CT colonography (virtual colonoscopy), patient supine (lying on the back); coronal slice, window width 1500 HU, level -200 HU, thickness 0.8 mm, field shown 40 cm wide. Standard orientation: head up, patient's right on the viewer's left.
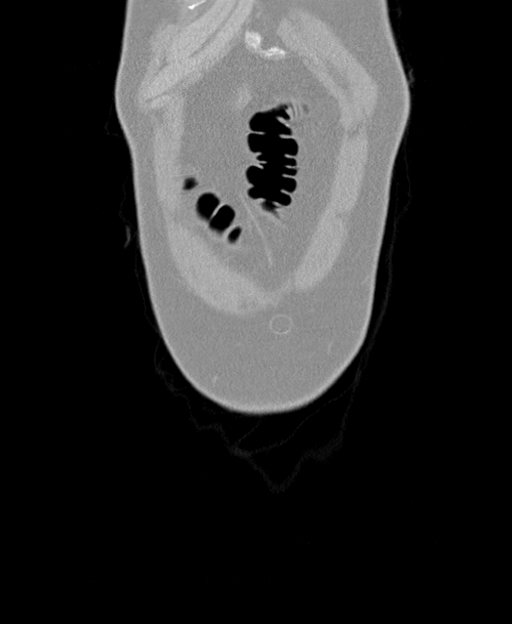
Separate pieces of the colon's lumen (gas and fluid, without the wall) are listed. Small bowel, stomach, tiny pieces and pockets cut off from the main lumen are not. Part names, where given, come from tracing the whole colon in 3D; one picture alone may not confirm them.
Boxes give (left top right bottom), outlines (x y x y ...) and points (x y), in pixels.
Colon lumen: 3 pieces.
| Part | Side | Place | Width | Content |
| --- | --- | --- | --- | --- |
| transverse colon | on the patient's right | outline (207 194 212 195 218 201 208 218 201 214 198 209 199 199 203 195) | 1.3 cm | gas-filled, no fluid |
| transverse colon | on the patient's right | outline (224 206 227 206 232 210 233 216 228 225 224 227 222 230 219 230 216 227 212 226 210 222 218 211) | 1.3 cm | no fluid |
| transverse colon | near the midline | (247 109 296 208) | 2.2 cm | filled with gas |